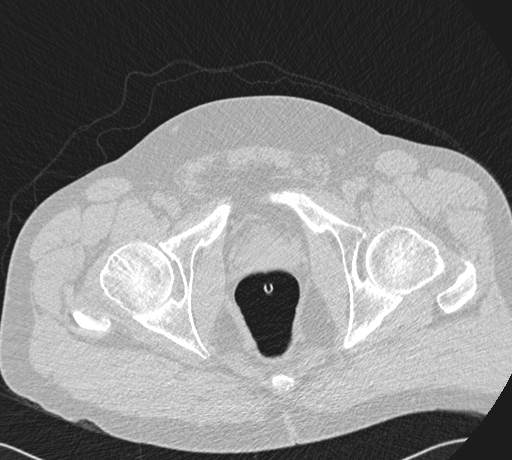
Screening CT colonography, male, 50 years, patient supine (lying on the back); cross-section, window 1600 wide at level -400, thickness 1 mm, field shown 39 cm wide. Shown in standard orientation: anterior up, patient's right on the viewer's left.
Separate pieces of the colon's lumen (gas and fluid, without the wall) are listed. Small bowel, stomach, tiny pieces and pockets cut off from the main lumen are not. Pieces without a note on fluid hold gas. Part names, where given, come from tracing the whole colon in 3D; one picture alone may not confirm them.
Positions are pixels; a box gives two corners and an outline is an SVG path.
Height: about 18 cm below the iliac crests. The open lumen of the colon shows in one place.
Rectum, near the midline, at x1=235 y1=271 x2=298 y2=355: 4.2 cm wide.
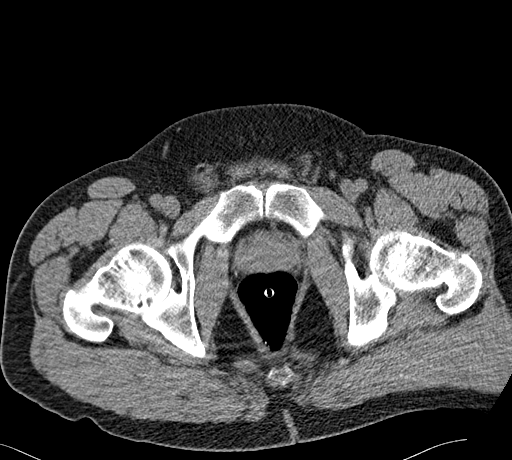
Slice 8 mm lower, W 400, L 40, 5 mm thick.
Colon lumen: one piece.
Rectum, near the midline, at outline M279 274L295 282V291L282 336L277 344L271 345L253 319L239 290L241 284L251 277L267 278Z: 3.3 cm wide.
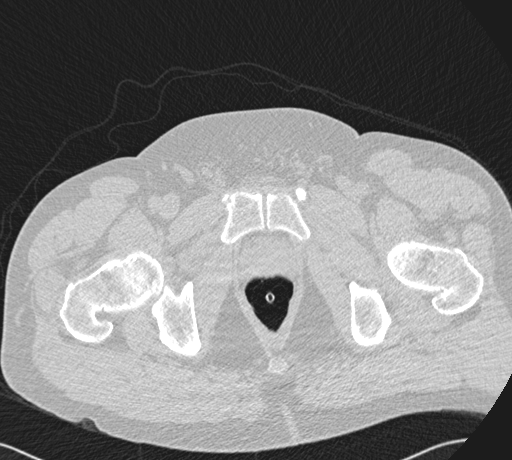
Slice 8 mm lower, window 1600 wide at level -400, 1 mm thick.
The open lumen of the colon shows in one place.
Rectum, near the midline, at outline M276 277L290 282L292 292L287 301L286 313L274 330L269 328L257 316L245 290L253 280L260 279L261 283L264 280Z: 2.7 cm wide.